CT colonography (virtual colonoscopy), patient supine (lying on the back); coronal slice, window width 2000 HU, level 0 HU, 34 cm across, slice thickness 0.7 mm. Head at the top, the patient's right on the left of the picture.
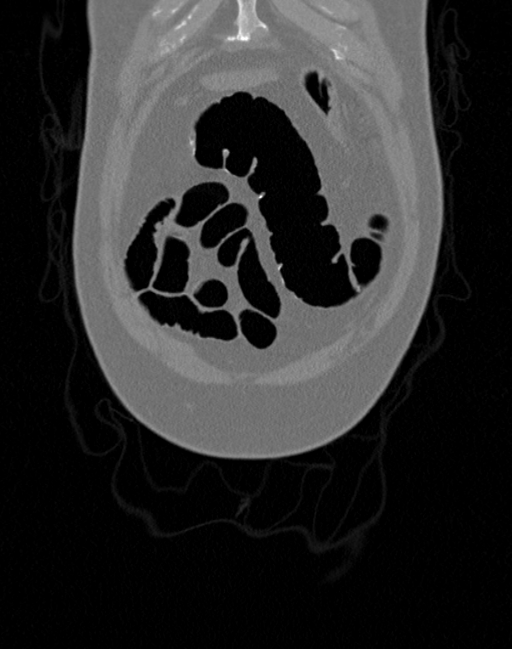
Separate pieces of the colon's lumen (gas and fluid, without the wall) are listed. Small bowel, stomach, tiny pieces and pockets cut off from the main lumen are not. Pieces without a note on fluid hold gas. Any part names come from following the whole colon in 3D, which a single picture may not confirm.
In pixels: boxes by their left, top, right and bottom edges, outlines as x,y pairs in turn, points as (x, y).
Colon lumen: 3 pieces.
1. Colon, across the midline: outline (236,92,246,92,252,100,265,98,280,109,311,154,320,185,315,193,324,198,327,208,326,217,319,224,333,226,338,236,339,248,330,262,336,264,343,255,348,281,355,292,340,304,310,304,286,286,281,272,283,264,277,262,271,245,273,232,260,210,259,202,266,192,256,192,248,181,255,172,257,157,252,157,244,175,237,175,226,167,230,153,227,147,221,149,221,167,204,166,195,156,200,117); 3.8 cm wide; gas-filled; some tagged residue lies along the wall.
2. Colon, on the patient's left: (l=351, t=238, r=380, b=283); 1.9 cm wide.
3. Colon, on the patient's left: (l=371, t=216, r=385, b=227); 0.7 cm wide.